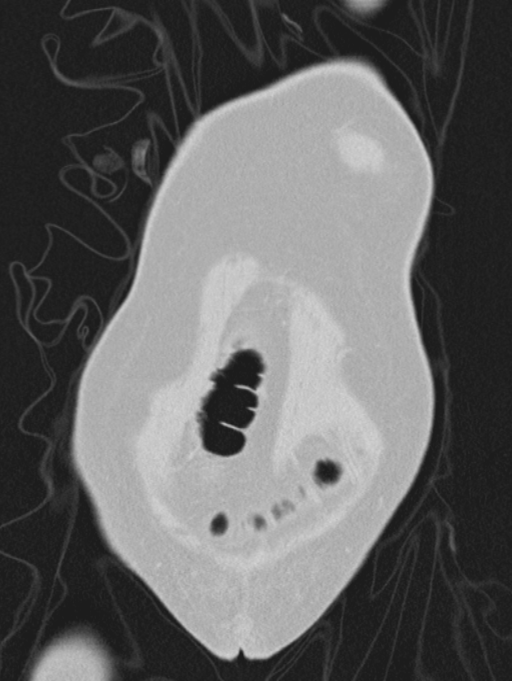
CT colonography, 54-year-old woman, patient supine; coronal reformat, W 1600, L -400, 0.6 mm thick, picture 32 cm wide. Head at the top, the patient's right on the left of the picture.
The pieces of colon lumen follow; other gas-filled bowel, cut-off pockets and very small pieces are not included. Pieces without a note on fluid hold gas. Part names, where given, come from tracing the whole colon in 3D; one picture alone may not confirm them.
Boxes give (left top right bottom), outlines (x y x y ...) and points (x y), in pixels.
Colon lumen: 2 pieces.
| Part | Side | Place | Width |
| --- | --- | --- | --- |
| colon | near the midline | outline (242 352 255 354 261 364 254 388 241 383 233 385 253 394 255 405 246 407 253 415 243 427 219 421 224 427 240 432 244 440 237 452 212 452 204 444 203 419 207 415 203 407 216 388 215 377 222 375 221 371 237 353) | 2.2 cm |
| colon | on the patient's left | (317 463 337 480) | 1.0 cm |